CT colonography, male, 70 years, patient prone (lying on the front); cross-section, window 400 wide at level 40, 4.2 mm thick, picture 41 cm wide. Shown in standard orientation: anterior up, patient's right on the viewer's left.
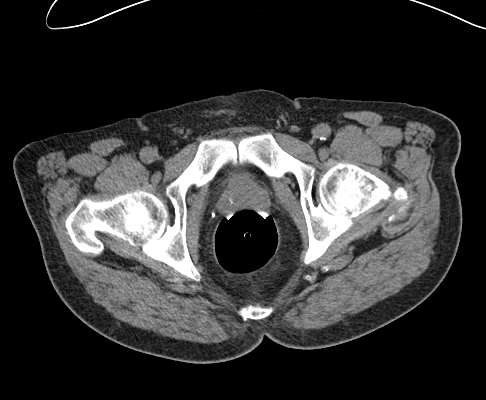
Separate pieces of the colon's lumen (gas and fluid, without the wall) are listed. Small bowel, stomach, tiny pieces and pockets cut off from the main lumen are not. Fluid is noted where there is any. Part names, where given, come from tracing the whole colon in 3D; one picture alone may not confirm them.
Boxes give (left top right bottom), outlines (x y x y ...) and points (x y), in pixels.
Height: about 16 cm below the iliac crests. One piece of colon lumen.
1. Rectum, near the midline: (216 213 276 271); 4.5 cm wide; gas-filled; some tagged residue lies along the wall.
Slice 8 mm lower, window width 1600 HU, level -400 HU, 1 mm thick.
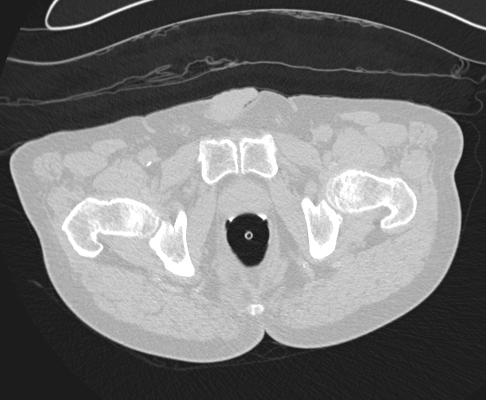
The open lumen of the colon shows in one place.
1. Rectum, near the midline: (226 214 268 265); 3.4 cm wide; gas-filled; some tagged residue lies along the wall.
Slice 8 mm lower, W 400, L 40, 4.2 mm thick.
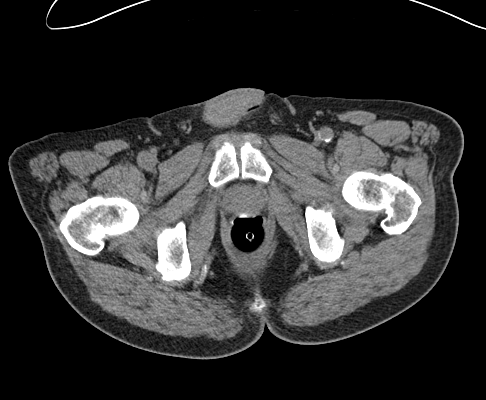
One piece of colon lumen.
1. Rectum, near the midline: outline (258 217 261 221 257 231 257 235 255 235 250 229 246 229 244 231 243 238 248 246 241 246 235 241 233 236 235 228 234 222 236 220 252 222); 1.0 cm wide.